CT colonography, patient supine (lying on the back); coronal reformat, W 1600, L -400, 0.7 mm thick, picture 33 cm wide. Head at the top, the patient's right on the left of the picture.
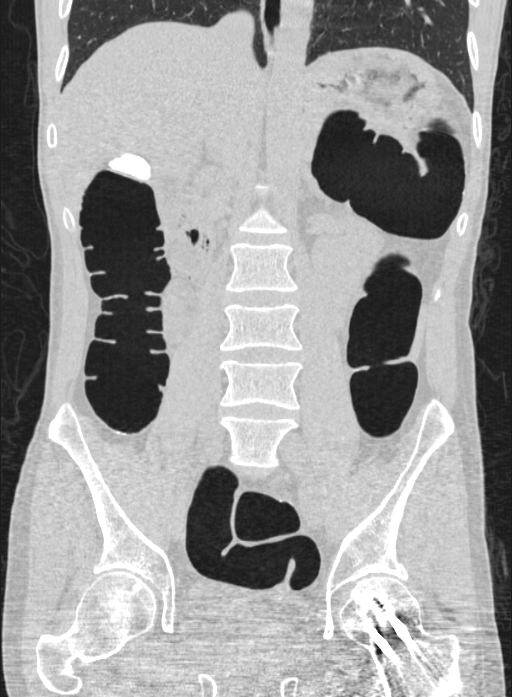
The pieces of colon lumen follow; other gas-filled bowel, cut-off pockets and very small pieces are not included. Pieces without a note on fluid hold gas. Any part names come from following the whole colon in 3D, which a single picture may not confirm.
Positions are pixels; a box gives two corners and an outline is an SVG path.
Colon lumen: 5 pieces.
1. Ascending colon, on the patient's right: x1=80 y1=160 x2=169 y2=432; 4.9 cm wide; a little fluid, contrast-tagged, about 1120 HU, fluid at x1=113 y1=160 x2=151 y2=180.
2. Sigmoid colon, across the midline: outline M217 467L229 471L237 483L228 519L231 539L220 556L225 557L236 545L247 548L304 536L314 543L319 557L317 574L310 583L299 589L292 587L296 569L292 555L282 579L265 588L246 587L198 571L186 546L188 514L204 473Z; 2.8 cm wide.
3. Sigmoid colon, near the midline: x1=235 y1=492 x2=299 y2=540; 2.9 cm wide.
4. Transverse colon near the splenic flexure, on the patient's left: x1=312 y1=111 x2=464 y2=237; 4.7 cm wide; almost all gas.
5. Descending colon near the sigmoid colon, on the patient's left: x1=347 y1=256 x2=421 y2=435; 4.2 cm wide.